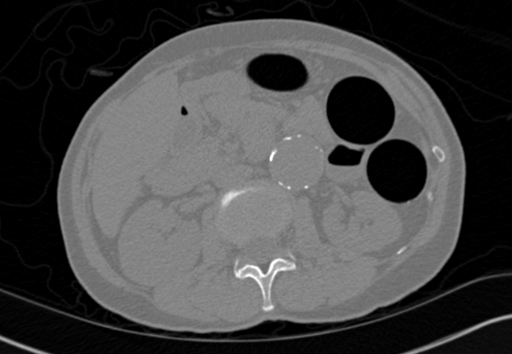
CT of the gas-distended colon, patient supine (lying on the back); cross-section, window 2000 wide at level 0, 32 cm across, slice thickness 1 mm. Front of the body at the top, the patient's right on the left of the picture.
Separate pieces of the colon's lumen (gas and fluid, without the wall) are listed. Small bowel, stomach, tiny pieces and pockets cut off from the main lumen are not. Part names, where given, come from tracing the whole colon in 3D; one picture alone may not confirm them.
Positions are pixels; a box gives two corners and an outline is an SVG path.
The slice lies about 7 cm above the top of the iliac crests. The open lumen of the colon shows in 3 places.
1. Transverse colon, near the midline: x1=248 y1=55 x2=306 y2=90; 2.2 cm wide; no fluid.
2. Transverse colon near the left colic (splenic) flexure, on the patient's left: x1=327 y1=77 x2=393 y2=143; 4.0 cm wide; gas-filled, no fluid.
3. Descending colon, on the patient's left: x1=367 y1=140 x2=425 y2=201; 3.6 cm wide; gas only.